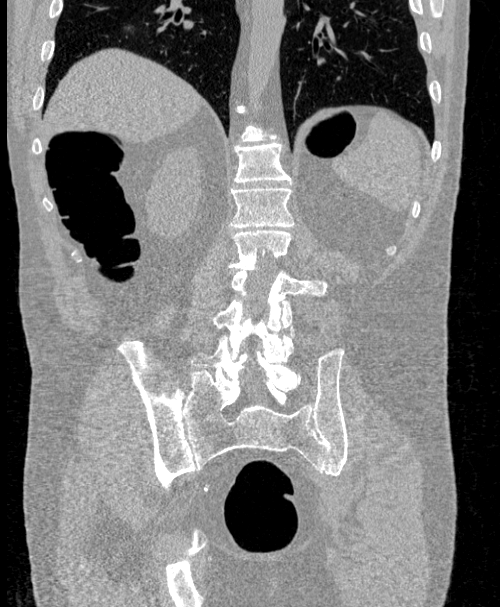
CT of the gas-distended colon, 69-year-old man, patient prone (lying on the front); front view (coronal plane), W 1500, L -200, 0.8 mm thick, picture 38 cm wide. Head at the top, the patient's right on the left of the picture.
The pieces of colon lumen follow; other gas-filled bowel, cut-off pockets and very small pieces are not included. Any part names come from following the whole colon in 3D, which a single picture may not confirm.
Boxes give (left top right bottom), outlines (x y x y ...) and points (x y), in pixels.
The open lumen of the colon shows in 2 places.
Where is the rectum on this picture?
(225 461 296 551), 4.9 cm wide, gas only.
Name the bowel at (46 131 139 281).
Hepatic flexure running into the ascending colon, 4.9 cm wide, gas only.